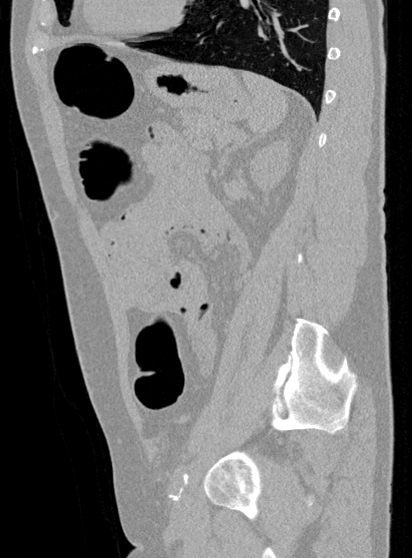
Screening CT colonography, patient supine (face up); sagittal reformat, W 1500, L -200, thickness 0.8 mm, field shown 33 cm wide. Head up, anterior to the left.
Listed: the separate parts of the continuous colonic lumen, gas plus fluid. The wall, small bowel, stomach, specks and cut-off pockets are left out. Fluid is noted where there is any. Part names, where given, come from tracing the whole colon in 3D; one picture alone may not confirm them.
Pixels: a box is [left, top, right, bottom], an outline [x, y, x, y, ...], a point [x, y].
The plane lies 6 cm left of the midline. Colon lumen: 3 pieces.
1. Loop of colon: [54, 44, 133, 118]; 4.5 cm wide.
2. Loop of colon: [80, 143, 130, 199]; 3.2 cm wide.
3. Loop of colon: [135, 321, 183, 408]; 3.2 cm wide.